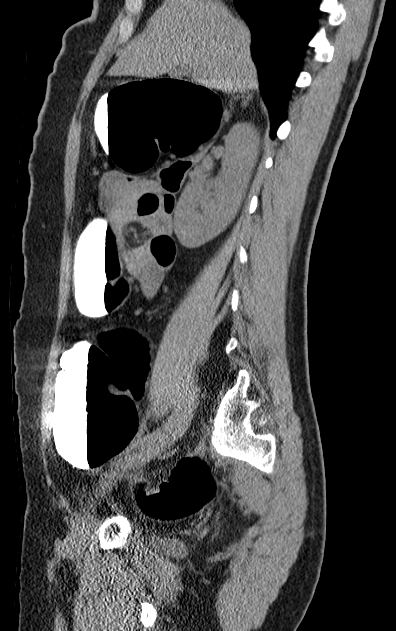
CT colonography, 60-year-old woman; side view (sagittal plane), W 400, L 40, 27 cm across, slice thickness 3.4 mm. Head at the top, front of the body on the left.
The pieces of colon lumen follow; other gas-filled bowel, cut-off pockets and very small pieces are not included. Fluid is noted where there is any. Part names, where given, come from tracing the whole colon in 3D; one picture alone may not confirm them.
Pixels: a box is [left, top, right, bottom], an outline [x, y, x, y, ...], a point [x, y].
Patient prone: fluid settles along the front wall.
The plane lies 3 cm right of the midline. Colon lumen: 5 pieces.
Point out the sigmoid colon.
Outline [184, 460, 196, 461, 202, 465, 213, 485, 212, 494, 198, 508, 181, 516, 151, 515, 143, 508, 141, 497, 146, 499, 158, 495, 162, 491, 161, 485, 170, 483, 173, 471], 2.9 cm wide.
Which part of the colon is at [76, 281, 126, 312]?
Transverse colon, 2.2 cm wide, about 75% fluid, tagged bright, near 1030 HU, up to 21 mm deep, fluid at [76, 281, 106, 312].
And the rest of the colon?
Stretch from the ascending colon to the cecum, [55, 332, 147, 467], 4.8 cm wide, 40% of it is fluid, tagged (1050 HU), up to 25 mm deep, fluid at [55, 345, 91, 467].
Transverse colon, [75, 227, 118, 279], 2.8 cm wide, about 80% fluid, tagged bright, near 1100 HU, up to 23 mm deep, fluid at [75, 227, 107, 279].
Transverse colon near the right colic (hepatic) flexure, [95, 79, 220, 170], 4.3 cm wide, about 10% fluid, tagged (960 HU), up to 11 mm deep, fluid at [95, 92, 110, 153].